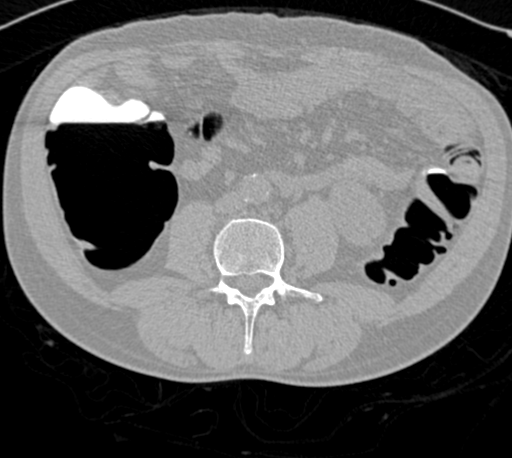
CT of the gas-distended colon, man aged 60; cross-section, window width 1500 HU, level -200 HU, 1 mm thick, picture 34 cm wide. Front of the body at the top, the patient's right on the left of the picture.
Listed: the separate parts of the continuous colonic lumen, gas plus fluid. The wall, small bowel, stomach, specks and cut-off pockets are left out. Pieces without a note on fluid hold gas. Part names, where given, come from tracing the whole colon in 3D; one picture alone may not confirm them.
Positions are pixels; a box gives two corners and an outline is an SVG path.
Patient prone: fluid settles along the anterior wall.
Level: about 3 cm above the top of the iliac crests. The open lumen of the colon shows in 4 places.
1. Cecum near the ascending colon, on the patient's right: x1=46 y1=86 x2=177 y2=268; 6.4 cm wide; fluid fills about 15%, tagged (820 HU), up to 26 mm deep, fluid at x1=55 y1=86 x2=138 y2=125 and x1=146 y1=108 x2=163 y2=124.
2. Transverse colon, on the patient's right: x1=203 y1=117 x2=215 y2=138; 0.8 cm wide.
3. Descending colon, on the patient's left: outline M415 200L437 216L451 235L447 238L446 232L441 229L438 231V240L430 237L427 239L434 247L445 250L438 252L433 248L431 261L419 262L416 272L407 279L384 266L381 268L383 282H378L367 274L366 265L381 261L385 256L384 247L392 244L396 232L410 226L406 213Z; 2.3 cm wide.
4. Descending colon, on the patient's left: outline M430 168L442 169L452 183L467 185L475 190V194H469V207L463 217L459 218L453 215L431 188L428 182V175L425 173Z; 1.7 cm wide; 10% of it is fluid, tagged (590 HU), up to 5 mm deep, fluid at x1=425 y1=168 x2=445 y2=175.